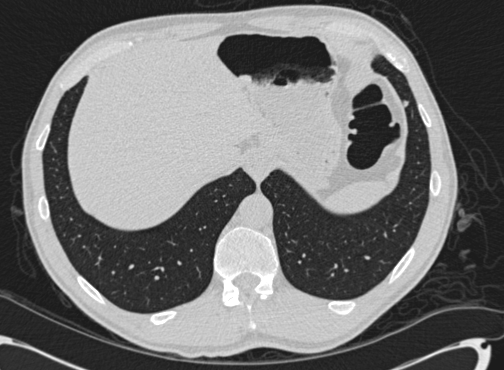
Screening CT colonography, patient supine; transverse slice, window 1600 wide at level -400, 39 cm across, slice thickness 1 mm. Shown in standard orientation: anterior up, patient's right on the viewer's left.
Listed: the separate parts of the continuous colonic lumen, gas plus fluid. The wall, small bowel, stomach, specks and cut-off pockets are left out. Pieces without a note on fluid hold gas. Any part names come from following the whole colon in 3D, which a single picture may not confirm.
Boxes give (left top right bottom), outlines (x y x y ...) and points (x y), in pixels.
Level: about 16 cm above the iliac crests. The open lumen of the colon shows in 2 places.
Left colic (splenic) flexure, on the patient's left, at (347 105 399 168): 2.5 cm wide. Left colic (splenic) flexure, on the patient's left, at (353 85 381 107): 1.4 cm wide.